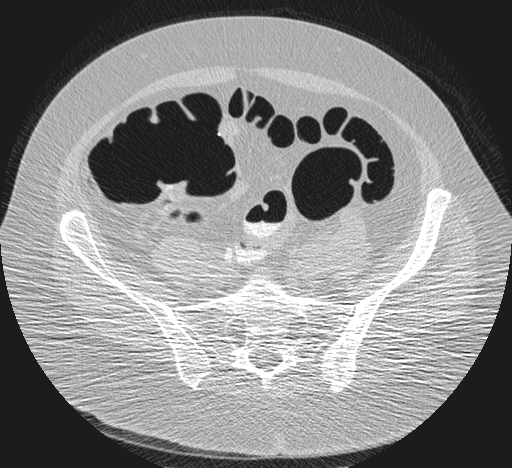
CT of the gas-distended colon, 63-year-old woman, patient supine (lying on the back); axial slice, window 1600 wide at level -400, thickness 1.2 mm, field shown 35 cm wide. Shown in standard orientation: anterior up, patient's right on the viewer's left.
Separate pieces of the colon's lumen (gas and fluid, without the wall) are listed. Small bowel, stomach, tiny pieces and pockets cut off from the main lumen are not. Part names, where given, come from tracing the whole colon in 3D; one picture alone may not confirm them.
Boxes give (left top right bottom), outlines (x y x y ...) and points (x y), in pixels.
Level: about 5 cm below the top of the iliac crests. The open lumen of the colon shows in 2 places.
1. Colon, on the patient's right: (89 93 235 203); 4.3 cm wide; no fluid.
2. Colon, on the patient's left: (292 148 360 219); 3.8 cm wide; gas only.